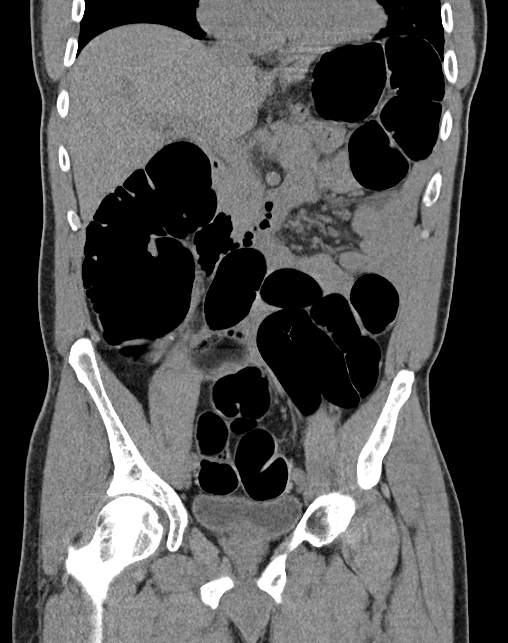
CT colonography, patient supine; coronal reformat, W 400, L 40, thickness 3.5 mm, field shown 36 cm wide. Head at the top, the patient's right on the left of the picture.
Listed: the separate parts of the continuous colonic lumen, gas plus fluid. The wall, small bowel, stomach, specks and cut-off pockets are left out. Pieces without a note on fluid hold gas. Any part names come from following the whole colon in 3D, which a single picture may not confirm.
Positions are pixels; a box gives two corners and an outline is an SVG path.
8 separate pieces of colon lumen.
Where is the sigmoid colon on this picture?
Near the midline, x1=215 y1=369 x2=267 y2=416, 2.1 cm wide; near the midline, x1=233 y1=420 x2=251 y2=430, 0.7 cm wide; near the midline, x1=237 y1=431 x2=285 y2=497, 2.1 cm wide.
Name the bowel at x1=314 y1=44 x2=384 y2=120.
Left colic (splenic) flexure running into the transverse colon, 4.5 cm wide.
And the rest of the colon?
Stretch from the hepatic flexure to the cecum, on the patient's right, outline M175 145L196 148L208 160L214 211L203 224L182 211L180 218L193 230L180 225L184 235L175 236L161 224L164 233L148 232L143 249L159 258V241L171 239L178 254L190 259L188 306L175 326L156 334L114 336L95 309L97 300L87 294L95 286H85V259L99 260L97 253L85 251L88 226L108 227L95 215L110 195L123 202L118 188L137 197L124 184L138 171L158 196L147 166Z, 5.6 cm wide.
Descending colon, on the patient's left, x1=350 y1=122 x2=406 y2=188, 3.0 cm wide.
Descending colon, on the patient's left, x1=351 y1=275 x2=397 y2=322, 2.9 cm wide.
Descending colon running into the left colic (splenic) flexure, on the patient's left, x1=382 y1=38 x2=442 y2=158, 3.3 cm wide.